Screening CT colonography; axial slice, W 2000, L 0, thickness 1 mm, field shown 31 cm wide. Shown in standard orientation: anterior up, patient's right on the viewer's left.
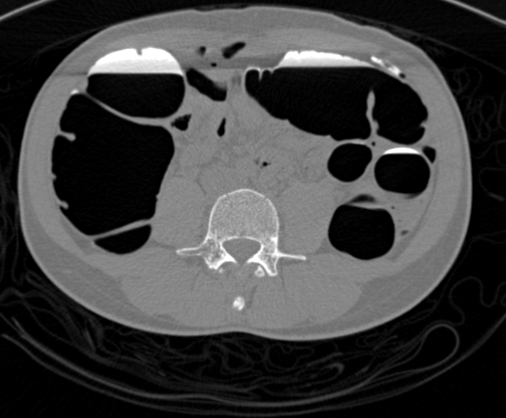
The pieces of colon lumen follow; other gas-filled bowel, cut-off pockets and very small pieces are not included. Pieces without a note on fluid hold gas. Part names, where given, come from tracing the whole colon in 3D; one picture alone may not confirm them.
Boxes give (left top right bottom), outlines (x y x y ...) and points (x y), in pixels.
Patient prone: fluid settles along the anterior wall.
Level: about 2 cm above the top of the iliac crests. The open lumen of the colon shows in 7 places.
Colonic loop, on the patient's right, at (52 95 173 234): 6.1 cm wide. Colonic loop, on the patient's right, at (87 47 183 117): 4.2 cm wide, fluid fills about 40%, tagged bright, near 940 HU, up to 18 mm deep, fluid at (90 47 182 76). Colonic loop, on the patient's right, at outline (144 226 149 226 148 236 140 246 133 250 118 253 104 248 96 243 96 241 99 239): 1.2 cm wide. Colonic loop, on the patient's left, at (246 50 426 143): 5.0 cm wide, about 15% fluid, tagged bright, near 760 HU, fluid at outline (310 50 334 53 364 62 370 62 372 58 377 58 388 66 397 68 399 73 394 78 369 67 276 69 287 52). Colonic loop, on the patient's left, at (328 144 370 180): 2.1 cm wide. Colonic loop, on the patient's left, at (329 205 393 258): 3.0 cm wide. Colonic loop, on the patient's left, at (375 148 428 193): 2.7 cm wide, about 10% fluid, tagged bright, near 1080 HU, up to 5 mm deep, fluid at (384 148 418 155).